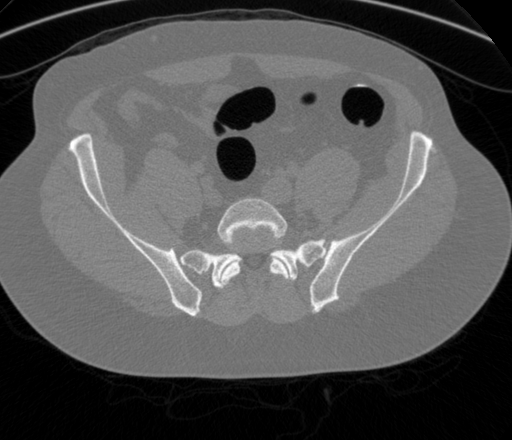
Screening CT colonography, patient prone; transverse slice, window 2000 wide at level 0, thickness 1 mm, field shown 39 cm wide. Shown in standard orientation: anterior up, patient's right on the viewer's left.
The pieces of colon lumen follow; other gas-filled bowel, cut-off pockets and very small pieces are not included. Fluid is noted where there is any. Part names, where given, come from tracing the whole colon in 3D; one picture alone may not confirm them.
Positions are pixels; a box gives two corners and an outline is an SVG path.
The slice lies about 5 cm below the top of the iliac crests. The open lumen of the colon shows in 3 places.
1. Colon, near the midline: outline M254 88L269 90L273 97V110L263 119L254 120L244 128H233L220 122L222 131L219 132L215 123L220 122L217 116L223 105L230 98Z; 2.4 cm wide.
2. Colon, near the midline: x1=217 y1=138 x2=254 y2=178; 2.7 cm wide.
3. Colon, on the patient's left: x1=342 y1=84 x2=382 y2=125; 2.4 cm wide.
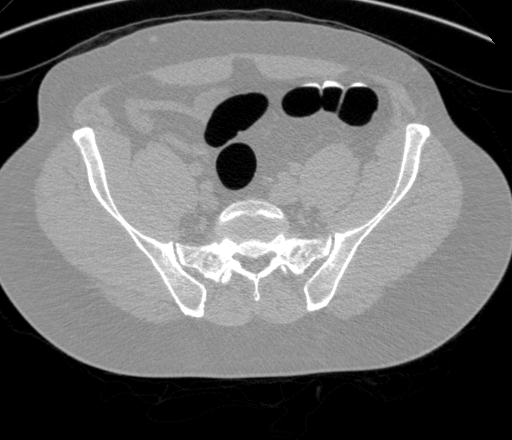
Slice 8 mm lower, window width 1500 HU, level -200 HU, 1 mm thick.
The open lumen of the colon shows in 4 places.
1. Colon, near the midline: outline M248 94H259L266 99L263 112L247 127L238 129L222 144L217 146L210 144L205 133L217 107L228 99Z; 2.5 cm wide.
2. Colon, near the midline: x1=217 y1=144 x2=255 y2=188; 2.9 cm wide.
3. Colon, on the patient's left: x1=283 y1=81 x2=341 y2=116; 2.1 cm wide; 10% of it is fluid, tagged bright, near 510 HU, up to 8 mm deep, fluid at x1=311 y1=81 x2=341 y2=90.
4. Colon, on the patient's left: x1=339 y1=84 x2=376 y2=124; 2.4 cm wide.
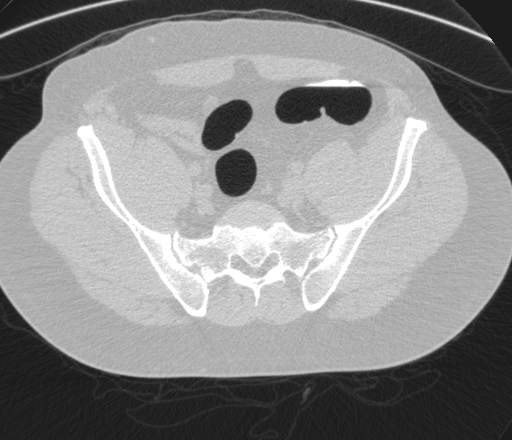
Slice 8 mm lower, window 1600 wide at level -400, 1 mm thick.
3 separate pieces of colon lumen.
1. Colon, near the midline: outline M239 100L249 106L251 112L249 119L239 130L234 132L233 138L228 143L216 149L207 147L203 142V133L208 118L223 105Z; 2.3 cm wide.
2. Colon, near the midline: x1=216 y1=150 x2=255 y2=195; 2.9 cm wide.
3. Colon, on the patient's left: x1=276 y1=80 x2=370 y2=123; 3.1 cm wide; 10% of it is fluid, tagged bright, near 710 HU, up to 6 mm deep, fluid at x1=314 y1=80 x2=362 y2=87.